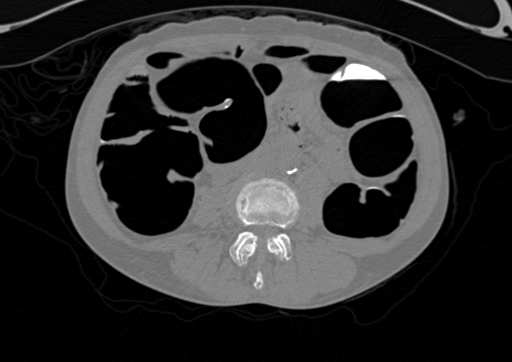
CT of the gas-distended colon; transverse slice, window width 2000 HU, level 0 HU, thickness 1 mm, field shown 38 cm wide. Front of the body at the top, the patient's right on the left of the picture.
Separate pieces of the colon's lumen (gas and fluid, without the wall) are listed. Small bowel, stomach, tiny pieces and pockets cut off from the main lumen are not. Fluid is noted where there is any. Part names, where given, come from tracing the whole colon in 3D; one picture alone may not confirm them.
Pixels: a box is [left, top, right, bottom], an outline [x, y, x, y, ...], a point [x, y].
Patient prone (lying on the front): fluid settles along the front wall.
Height: about 2 cm above the top of the iliac crests. Colon lumen: 5 pieces.
| Part | Side | Place | Width | Content |
| --- | --- | --- | --- | --- |
| stretch from the ascending colon to the cecum | on the patient's right | outline [136, 67, 146, 72, 152, 108, 159, 115, 186, 121, 186, 125, 167, 127, 195, 135, 202, 162, 191, 177, 168, 169, 166, 179, 171, 184, 192, 183, 193, 194, 181, 223, 157, 234, 137, 232, 120, 219, 116, 210, 120, 205, 108, 198, 102, 184, 104, 161, 97, 163, 101, 146, 135, 145, 154, 131, 146, 128, 128, 136, 101, 137, 105, 119, 116, 113, 108, 111, 119, 86, 143, 83, 128, 79, 134, 76, 130, 72] | 4.6 cm | a little fluid, about 120 HU, up to 7 mm deep, fluid at [130, 67, 146, 76] |
| transverse colon | on the patient's right | outline [208, 58, 240, 64, 262, 96, 263, 136, 254, 148, 231, 161, 215, 162, 209, 158, 205, 145, 211, 147, 213, 140, 199, 127, 208, 113, 228, 108, 233, 102, 231, 97, 186, 112, 169, 107, 157, 90, 160, 81, 181, 67] | 3.6 cm | gas |
| transverse colon | on the patient's left | [321, 64, 401, 126] | 4.0 cm | fluid fills about 20%, tagged (1860 HU), up to 13 mm deep, fluid at [332, 64, 383, 81] |
| descending colon | on the patient's left | outline [413, 161, 416, 163, 413, 197, 395, 228, 383, 235, 356, 237, 335, 233, 326, 227, 324, 203, 338, 187, 349, 183, 356, 185, 360, 190, 357, 200, 361, 204, 366, 203, 369, 190, 379, 190, 389, 197, 392, 194, 385, 186, 395, 182] | 2.9 cm | gas |
| transverse colon | on the patient's left | [349, 118, 412, 176] | 3.9 cm | gas |